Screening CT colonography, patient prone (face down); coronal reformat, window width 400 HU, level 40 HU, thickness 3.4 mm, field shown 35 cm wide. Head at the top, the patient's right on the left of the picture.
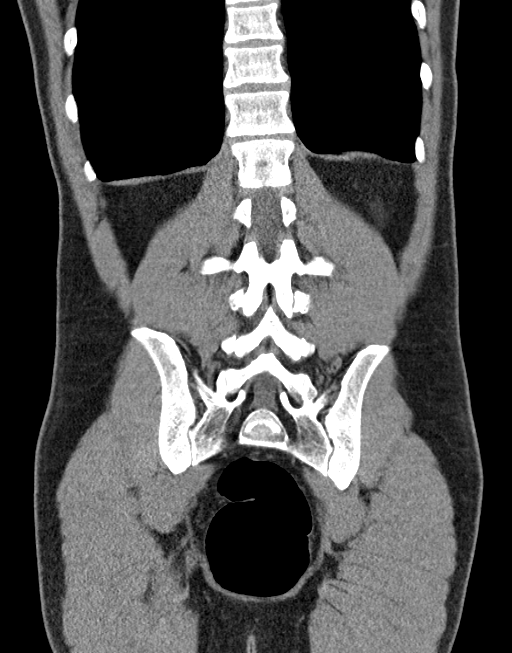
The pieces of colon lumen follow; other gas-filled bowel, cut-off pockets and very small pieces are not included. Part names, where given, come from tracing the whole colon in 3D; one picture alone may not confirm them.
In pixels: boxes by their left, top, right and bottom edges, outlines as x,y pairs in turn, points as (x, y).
One piece of colon lumen.
1. Rectum near the sigmoid colon, across the midline: (l=207, t=461, r=310, b=593); 6.3 cm wide; filled with gas.